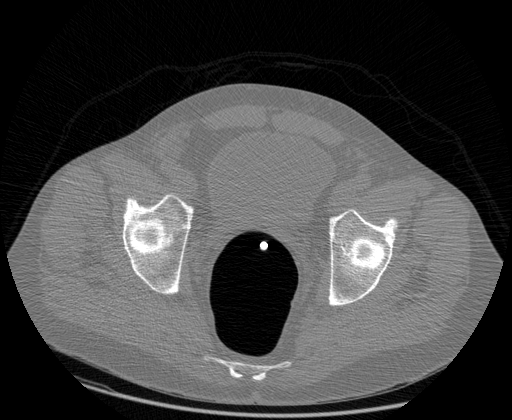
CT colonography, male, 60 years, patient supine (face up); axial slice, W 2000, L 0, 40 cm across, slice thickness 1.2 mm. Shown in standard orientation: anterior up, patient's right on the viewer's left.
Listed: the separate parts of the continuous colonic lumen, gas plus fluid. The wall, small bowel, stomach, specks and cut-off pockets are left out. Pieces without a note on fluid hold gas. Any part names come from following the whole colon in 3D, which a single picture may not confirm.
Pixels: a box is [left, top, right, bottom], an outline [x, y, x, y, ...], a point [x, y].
Level: about 13 cm below the top of the iliac crests. The open lumen of the colon shows in one place.
Rectum, near the midline, at [210, 232, 297, 355]: 6.5 cm wide, gas-filled; some tagged residue lies along the wall.